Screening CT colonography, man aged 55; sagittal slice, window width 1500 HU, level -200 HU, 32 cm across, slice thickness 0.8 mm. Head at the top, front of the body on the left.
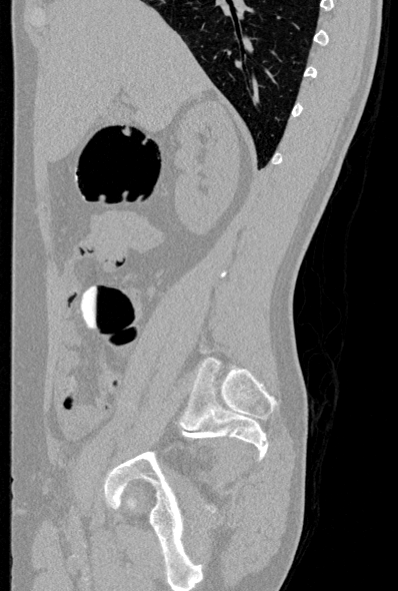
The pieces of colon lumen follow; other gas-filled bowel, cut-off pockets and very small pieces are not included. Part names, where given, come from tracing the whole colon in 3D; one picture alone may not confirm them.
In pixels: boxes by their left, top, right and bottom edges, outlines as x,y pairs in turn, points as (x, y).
The fluid lies against the anterior wall of the bowel, so the patient is prone (face down).
The plane lies 5 cm right of the midline. The open lumen of the colon shows in 2 places.
1. Transverse colon running into the hepatic flexure: (l=77, t=126, r=160, b=203); 4.8 cm wide; filled with gas.
2. Upper cecum or lowest ascending colon: (l=81, t=287, r=135, b=344); 3.3 cm wide; fluid fills about 25%, contrast-tagged, about 570 HU, up to 14 mm deep, fluid at (l=81, t=287, r=98, b=327).